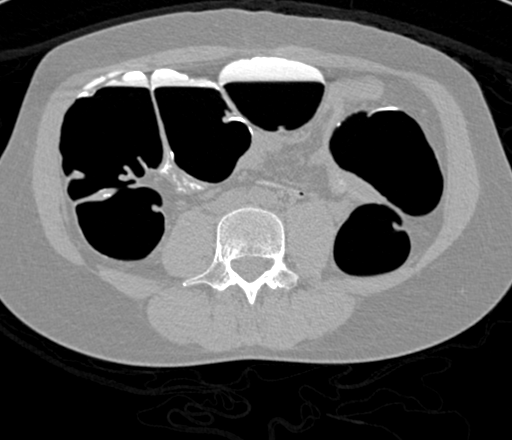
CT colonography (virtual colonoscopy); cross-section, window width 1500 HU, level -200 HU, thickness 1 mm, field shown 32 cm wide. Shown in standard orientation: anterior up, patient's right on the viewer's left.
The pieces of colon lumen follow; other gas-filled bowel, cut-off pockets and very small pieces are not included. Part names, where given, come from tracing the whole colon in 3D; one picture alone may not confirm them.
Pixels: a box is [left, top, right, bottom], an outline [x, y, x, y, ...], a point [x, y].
The fluid lies against the anterior wall of the bowel, so the patient is prone (face down).
Level: about 1 cm above the top of the iliac crests. Colon lumen: 3 pieces.
1. Stretch from the transverse colon to the cecum, across the midline: outline [256, 56, 300, 61, 320, 73, 323, 90, 311, 117, 292, 129, 283, 124, 265, 129, 239, 110, 223, 84, 218, 92, 227, 108, 221, 121, 244, 124, 250, 142, 231, 172, 213, 182, 176, 163, 155, 89, 149, 88, 160, 162, 148, 166, 137, 155, 143, 174, 124, 164, 126, 173, 117, 179, 133, 180, 129, 189, 159, 195, 160, 205, 152, 203, 150, 209, 162, 215, 163, 231, 141, 258, 116, 258, 96, 249, 76, 207, 107, 200, 119, 189, 102, 187, 75, 199, 68, 192, 72, 180, 85, 177, 75, 168, 65, 173, 60, 150, 64, 117, 77, 94, 86, 90, 92, 97, 98, 78, 108, 81, 129, 71, 152, 76, 157, 69, 171, 69, 217, 82, 227, 64]; 4.9 cm wide; about 15% fluid, tagged (530 HU), fluid at [95, 56, 324, 91] and [75, 90, 91, 101].
2. Transverse colon, on the patient's left: [330, 111, 442, 215]; 4.7 cm wide; gas, with bright residue at its wall.
3. Descending colon, on the patient's left: [334, 204, 409, 275]; 3.7 cm wide; gas-filled, no fluid.